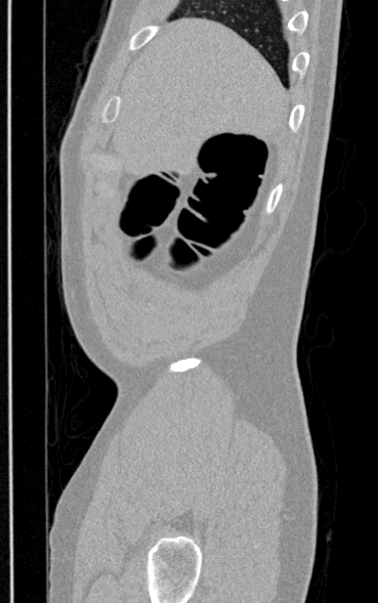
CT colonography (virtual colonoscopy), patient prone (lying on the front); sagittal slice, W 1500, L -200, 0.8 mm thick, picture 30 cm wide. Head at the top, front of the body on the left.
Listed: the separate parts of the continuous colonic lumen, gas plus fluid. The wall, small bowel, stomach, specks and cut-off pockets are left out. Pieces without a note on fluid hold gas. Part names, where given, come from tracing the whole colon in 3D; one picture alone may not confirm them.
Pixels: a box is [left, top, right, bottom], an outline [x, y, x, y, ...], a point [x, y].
The plane lies 13 cm right of the midline. Colon lumen: 3 pieces.
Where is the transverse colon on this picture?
[120, 175, 178, 235], 3.4 cm wide.
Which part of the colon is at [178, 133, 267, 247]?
Right colic (hepatic) flexure running into the ascending colon, 3.9 cm wide.
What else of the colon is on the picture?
Upper cecum or lowest ascending colon, outline [177, 239, 184, 242, 194, 252, 197, 257, 196, 260, 192, 260, 187, 264, 176, 263, 171, 250], 1.5 cm wide.